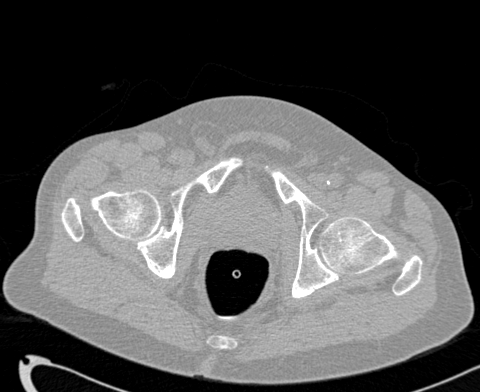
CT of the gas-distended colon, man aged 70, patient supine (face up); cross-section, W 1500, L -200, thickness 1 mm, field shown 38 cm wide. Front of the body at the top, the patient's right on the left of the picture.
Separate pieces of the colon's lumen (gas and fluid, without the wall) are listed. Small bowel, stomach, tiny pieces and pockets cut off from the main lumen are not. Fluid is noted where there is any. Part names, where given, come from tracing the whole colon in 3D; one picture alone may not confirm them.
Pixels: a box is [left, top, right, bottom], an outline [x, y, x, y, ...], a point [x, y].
Level: about 15 cm below the iliac crests. Colon lumen: one piece.
1. Rectum, near the midline: [206, 250, 267, 320]; 4.4 cm wide; a little fluid, tagged bright, near 320 HU, up to 5 mm deep, fluid at [219, 315, 235, 320].